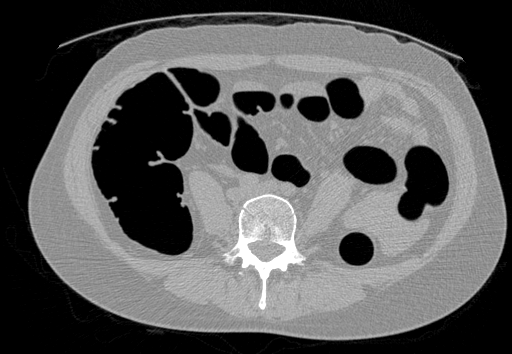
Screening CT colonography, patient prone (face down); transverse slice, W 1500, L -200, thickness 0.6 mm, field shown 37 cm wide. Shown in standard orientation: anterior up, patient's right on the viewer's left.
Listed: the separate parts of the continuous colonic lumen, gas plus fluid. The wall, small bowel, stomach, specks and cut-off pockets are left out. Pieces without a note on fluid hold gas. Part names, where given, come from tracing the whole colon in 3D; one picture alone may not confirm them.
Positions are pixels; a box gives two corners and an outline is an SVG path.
Level: about 2 cm above the top of the iliac crests. 4 separate pieces of colon lumen.
Stretch from the ascending colon to the cecum, on the patient's right, at x1=92 y1=73 x2=192 y2=254: 4.5 cm wide. Cecum, on the patient's right, at outline M174 68L194 69L199 73L208 74L213 77L218 83V93L215 99L206 105L195 103L175 75L169 70Z: 2.2 cm wide. Descending colon, on the patient's left, at x1=340 y1=233 x2=372 y2=264: 2.3 cm wide. Transverse colon, on the patient's left, at x1=398 y1=147 x2=448 y2=219: 2.9 cm wide.